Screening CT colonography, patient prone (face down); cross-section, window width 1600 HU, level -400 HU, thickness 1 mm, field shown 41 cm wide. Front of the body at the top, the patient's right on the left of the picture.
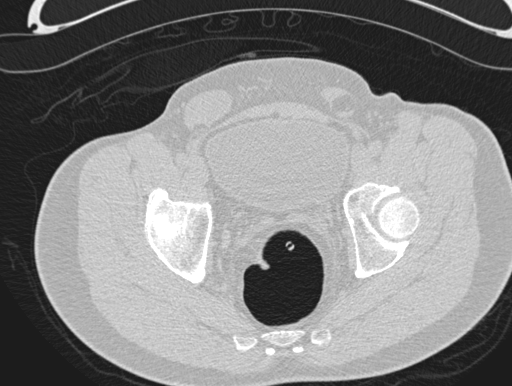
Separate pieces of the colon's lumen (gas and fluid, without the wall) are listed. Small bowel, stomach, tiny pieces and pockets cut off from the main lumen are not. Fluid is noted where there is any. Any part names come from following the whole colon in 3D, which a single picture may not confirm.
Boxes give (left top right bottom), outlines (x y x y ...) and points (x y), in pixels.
Level: about 13 cm below the top of the iliac crests. The open lumen of the colon shows in one place.
1. Rectum, near the midline: (244 231 322 324); 4.7 cm wide.
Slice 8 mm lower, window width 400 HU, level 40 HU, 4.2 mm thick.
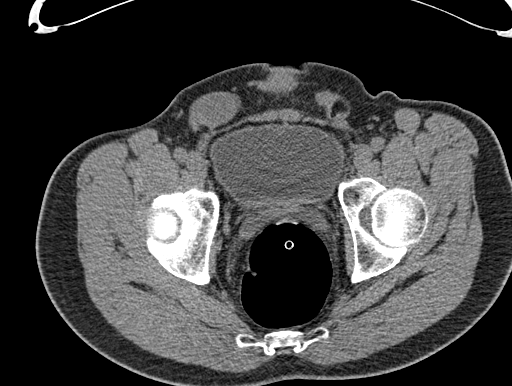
The open lumen of the colon shows in one place.
1. Rectum, near the midline: (243 225 330 326); 5.7 cm wide.
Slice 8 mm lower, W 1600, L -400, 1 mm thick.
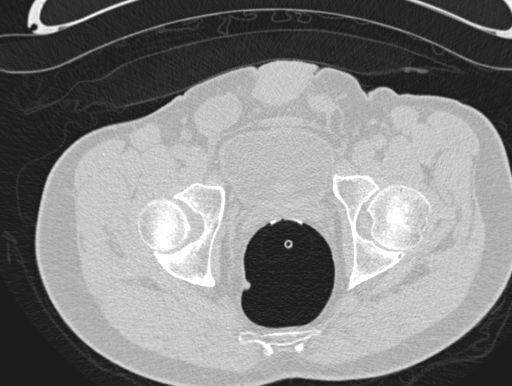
The open lumen of the colon shows in one place.
1. Rectum, near the midline: (242 220 333 326); 6.8 cm wide; gas-filled; some tagged residue lies along the wall.